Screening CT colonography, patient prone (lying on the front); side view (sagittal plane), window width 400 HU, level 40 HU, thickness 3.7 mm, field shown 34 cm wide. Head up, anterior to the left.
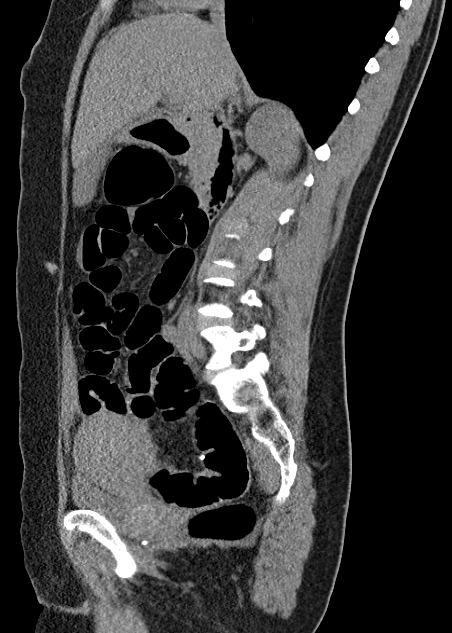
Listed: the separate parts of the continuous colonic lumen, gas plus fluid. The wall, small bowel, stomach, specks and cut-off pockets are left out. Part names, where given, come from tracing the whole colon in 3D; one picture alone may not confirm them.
In pixels: boxes by their left, top, right and bottom edges, outlines as x,y pairs in turn, points as (x, y).
The plane lies 3 cm right of the midline. 5 separate pieces of colon lumen.
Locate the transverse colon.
(l=105, t=148, r=172, b=202), 3.2 cm wide, gas-filled, no fluid.
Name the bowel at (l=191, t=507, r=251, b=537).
Rectum, 2.2 cm wide, filled with gas.
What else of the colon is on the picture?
Sigmoid colon, outline (161,472,165,472,167,478,179,476,184,473,188,474,190,482,195,488,199,485,201,478,209,486,210,493,215,499,212,499,209,503,191,506,180,505,174,498,167,500,158,484,153,480), 1.8 cm wide, gas only.
Sigmoid colon, outline (170,358,178,359,181,365,187,368,193,382,191,386,184,386,181,389,181,393,183,395,192,391,196,393,195,399,189,406,171,416,168,412,178,411,179,408,175,404,160,407,156,396,156,389,161,384,157,377,161,373,164,363), 2.1 cm wide, gas-filled, no fluid.
Sigmoid colon, outline (208,404,212,404,223,416,245,459,246,481,241,492,233,496,219,494,211,481,213,478,221,479,225,476,220,469,206,464,207,455,215,453,218,448,215,445,202,448,200,444,200,427,197,424,206,416,200,411), 2.2 cm wide, gas-filled, no fluid.